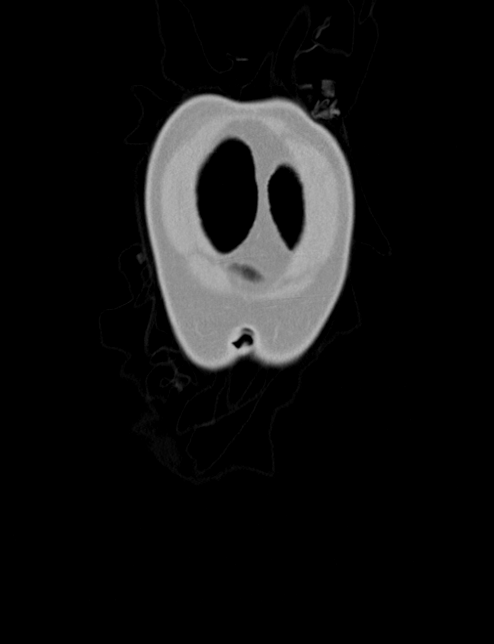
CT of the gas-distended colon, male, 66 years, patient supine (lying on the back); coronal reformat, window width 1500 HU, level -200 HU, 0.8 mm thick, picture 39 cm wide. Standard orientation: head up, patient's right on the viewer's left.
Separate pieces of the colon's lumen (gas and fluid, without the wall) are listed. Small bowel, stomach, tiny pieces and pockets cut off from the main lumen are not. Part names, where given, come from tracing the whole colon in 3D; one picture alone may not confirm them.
Pixels: a box is [left, top, right, bottom], an outline [x, y, x, y, ...], a point [x, y].
One piece of colon lumen.
Colonic loop, near the midline, at [197, 139, 256, 252]: 4.7 cm wide, filled with gas.